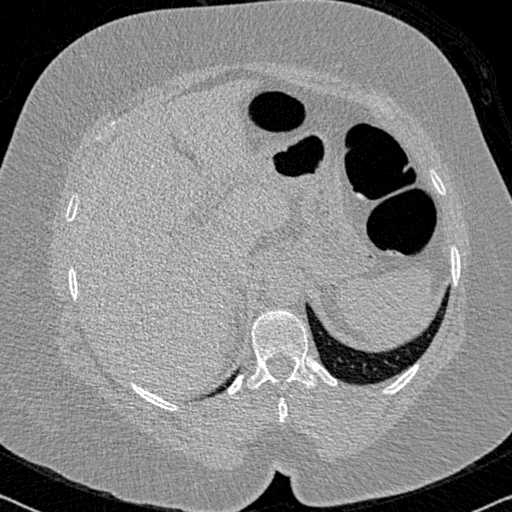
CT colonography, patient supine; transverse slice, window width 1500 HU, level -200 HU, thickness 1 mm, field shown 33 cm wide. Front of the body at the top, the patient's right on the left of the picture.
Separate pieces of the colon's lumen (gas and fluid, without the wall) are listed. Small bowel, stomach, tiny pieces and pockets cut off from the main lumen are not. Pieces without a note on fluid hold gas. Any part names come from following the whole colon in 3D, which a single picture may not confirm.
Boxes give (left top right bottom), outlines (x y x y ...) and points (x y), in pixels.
Level: about 14 cm above the iliac crests. The open lumen of the colon shows in 3 places.
Colon, near the midline, at (249 92 304 131): 2.5 cm wide. Colon, on the patient's left, at (345 124 415 198): 3.6 cm wide. Colon, on the patient's left, at (367 189 435 254): 3.6 cm wide.